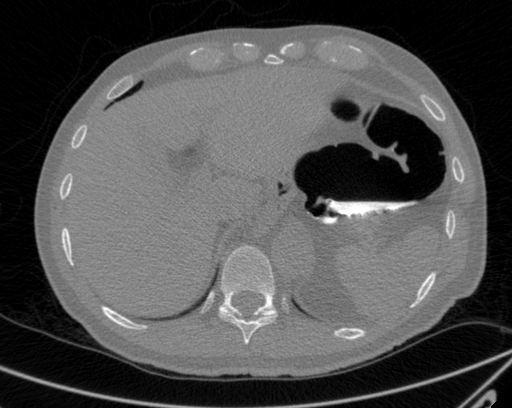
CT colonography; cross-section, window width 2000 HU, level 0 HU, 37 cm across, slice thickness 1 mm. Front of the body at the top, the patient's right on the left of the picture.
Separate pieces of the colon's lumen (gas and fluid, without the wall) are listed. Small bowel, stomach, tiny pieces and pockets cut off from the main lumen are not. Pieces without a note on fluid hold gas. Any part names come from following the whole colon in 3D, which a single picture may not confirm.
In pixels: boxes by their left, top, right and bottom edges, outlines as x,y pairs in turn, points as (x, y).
Position: supine (lying on the back), as the fluid layers on the posterior side.
Level: about 19 cm above the top of the iliac crests. 2 separate pieces of colon lumen.
1. Colon, on the patient's left: outline (381,106,416,117,439,139,442,149,437,154,443,156,444,163,441,181,413,204,364,216,339,214,329,206,326,196,319,194,310,206,322,204,322,215,332,213,337,219,331,223,317,219,306,207,308,196,295,176,306,155,328,146,356,144,370,152,372,159,378,161,384,156,395,161,405,174,410,171,408,154,395,150,397,140,385,147,367,133); 4.4 cm wide; 15% of it is fluid, tagged bright, near 850 HU, up to 15 mm deep, fluid at (l=327, t=196, r=418, b=216) and (l=315, t=213, r=337, b=223).
2. Colon, on the patient's left: (l=335, t=102, r=358, b=119); 1.1 cm wide.